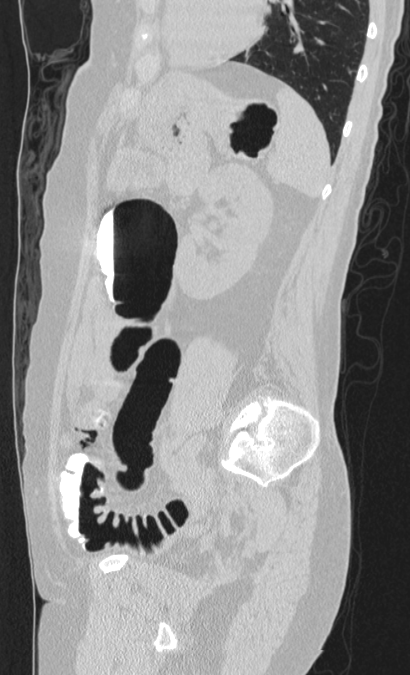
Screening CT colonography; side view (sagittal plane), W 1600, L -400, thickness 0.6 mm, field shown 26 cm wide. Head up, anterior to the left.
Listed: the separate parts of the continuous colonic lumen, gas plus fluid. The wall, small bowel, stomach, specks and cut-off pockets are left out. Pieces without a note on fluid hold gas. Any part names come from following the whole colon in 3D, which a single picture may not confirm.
Pixels: a box is [left, top, right, bottom], an outline [x, y, x, y, ...], a point [x, y].
Position: prone (lying on the front), as the fluid layers on the front side.
The plane lies 5 cm left of the midline. Colon lumen: 5 pieces.
Colonic loop at outline [70, 458, 86, 461, 102, 473, 102, 477, 95, 478, 97, 486, 88, 494, 92, 499, 104, 498, 103, 503, 95, 503, 92, 507, 92, 512, 99, 514, 96, 522, 102, 524, 112, 512, 111, 525, 117, 528, 120, 514, 125, 523, 130, 518, 131, 531, 138, 540, 136, 546, 127, 541, 106, 541, 101, 548, 92, 551, 82, 547, 82, 543, 70, 535, 71, 522, 62, 510, 60, 491, 60, 474, 66, 470]: 2.1 cm wide, about 40% fluid, tagged (960 HU), up to 19 mm deep, fluid at [60, 458, 88, 547]. Colonic loop at [97, 199, 176, 320]: 5.1 cm wide, about 15% fluid, contrast-tagged, about 1920 HU, up to 13 mm deep, fluid at [97, 210, 116, 300]. Colonic loop at outline [137, 516, 141, 519, 142, 526, 146, 529, 148, 527, 147, 517, 149, 516, 154, 519, 156, 526, 162, 536, 158, 540, 158, 542, 155, 543, 150, 541, 149, 547, 144, 546, 139, 538]: 1.0 cm wide. Colonic loop at [159, 512, 173, 533]: 0.5 cm wide. Colonic loop at [166, 501, 187, 526]: 1.0 cm wide.